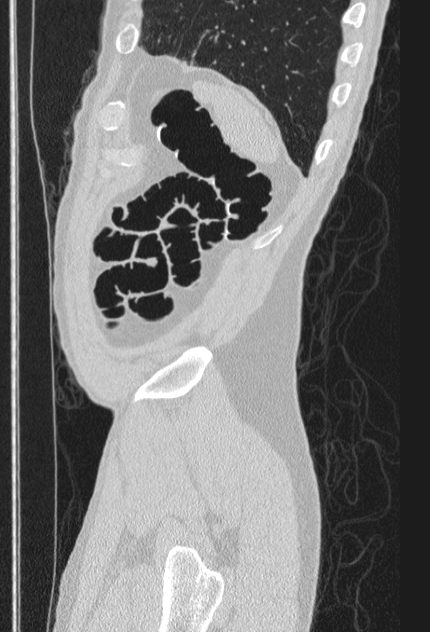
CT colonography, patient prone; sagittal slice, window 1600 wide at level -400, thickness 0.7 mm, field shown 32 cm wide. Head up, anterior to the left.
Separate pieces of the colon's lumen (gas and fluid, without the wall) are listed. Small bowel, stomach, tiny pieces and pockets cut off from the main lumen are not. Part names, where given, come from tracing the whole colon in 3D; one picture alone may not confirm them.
Positions are pixels; a box gives two corners and an outline is an SVG path.
The plane lies 12 cm left of the midline. Colon lumen: one piece.
1. Descending colon running into the splenic flexure: outline M174 91L189 92L198 104L194 110L207 111L209 125L216 126L229 152L254 165L245 175L248 178L261 174L270 182V199L260 208L266 215L244 237H228L229 219L237 220L240 216L232 213L230 206L241 198L224 199L214 174L203 176L180 161V150H172L161 139V130L167 124L152 121L154 108Z; 3.3 cm wide; gas-filled; some tagged residue lies along the wall.